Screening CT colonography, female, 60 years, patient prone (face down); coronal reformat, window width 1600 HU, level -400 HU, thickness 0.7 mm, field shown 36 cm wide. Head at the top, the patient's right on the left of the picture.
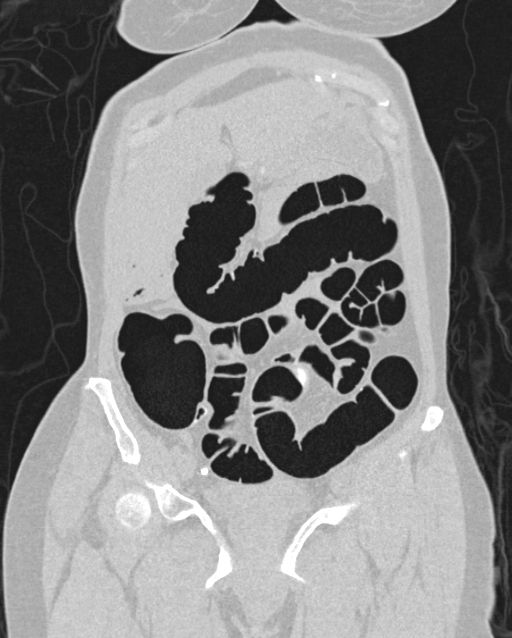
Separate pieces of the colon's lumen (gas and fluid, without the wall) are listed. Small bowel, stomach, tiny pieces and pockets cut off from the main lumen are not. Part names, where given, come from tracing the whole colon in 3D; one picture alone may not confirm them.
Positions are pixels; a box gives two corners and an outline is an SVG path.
The open lumen of the colon shows in 5 places.
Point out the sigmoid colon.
Near the midline, x1=253 y1=367 x2=301 y2=401, 2.0 cm wide, gas, with bright residue at its wall; on the patient's left, outline M365 387L372 389L393 418L322 474H288L263 450L255 425L263 415L285 413L294 428L291 441L296 440L301 451V442L309 431L323 425L341 405L356 404L357 395Z, 3.0 cm wide, no fluid.
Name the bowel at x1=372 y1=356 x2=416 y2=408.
Sigmoid-descending junction, 2.7 cm wide, gas only.
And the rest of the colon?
Cecum, on the patient's right, x1=119 y1=313 x2=205 y2=428, 5.2 cm wide, gas only.
Transverse colon, across the midline, outline M232 173L247 178L242 189L251 194L245 201L253 205L254 220L238 237L233 256L217 266L220 276L207 294L227 274L233 282L251 251L263 262L265 250L295 226L350 205L378 209L383 224L394 223L395 241L371 260L354 258L351 250L343 261L331 257L328 266L308 270L294 290L283 291L261 311L220 323L206 319L176 291V246L185 239L190 208L211 203L215 195L208 192Z, 3.7 cm wide, filled with gas.